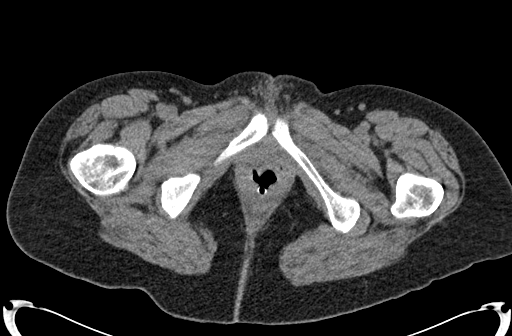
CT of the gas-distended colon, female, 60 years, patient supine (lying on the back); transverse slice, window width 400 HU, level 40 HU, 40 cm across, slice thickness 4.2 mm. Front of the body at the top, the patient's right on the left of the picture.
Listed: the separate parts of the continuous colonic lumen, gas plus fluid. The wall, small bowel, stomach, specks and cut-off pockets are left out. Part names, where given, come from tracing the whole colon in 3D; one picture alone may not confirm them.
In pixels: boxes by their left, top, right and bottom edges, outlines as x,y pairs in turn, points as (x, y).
Height: about 19 cm below the top of the iliac crests. Colon lumen: one piece.
Rectum, near the midline, at (l=254, t=173, r=274, b=186): 0.7 cm wide, gas only.